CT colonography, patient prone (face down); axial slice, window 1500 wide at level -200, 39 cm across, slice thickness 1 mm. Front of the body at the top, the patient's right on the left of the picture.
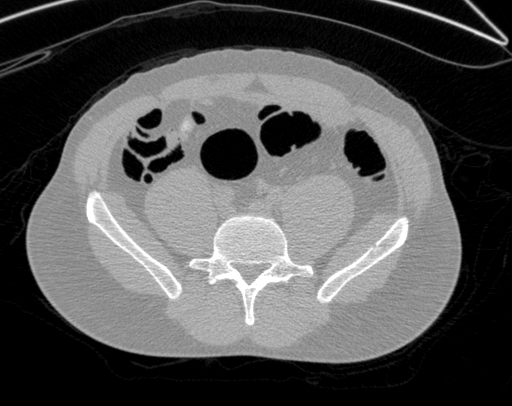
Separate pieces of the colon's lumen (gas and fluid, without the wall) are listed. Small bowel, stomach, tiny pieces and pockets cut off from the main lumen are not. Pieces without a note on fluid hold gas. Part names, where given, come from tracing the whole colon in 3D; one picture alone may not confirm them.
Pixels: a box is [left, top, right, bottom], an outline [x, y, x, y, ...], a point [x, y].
Height: about 2 cm below the top of the iliac crests. The open lumen of the colon shows in 3 places.
1. Sigmoid colon, near the midline: [201, 129, 256, 178]; 3.7 cm wide.
2. Sigmoid colon, on the patient's left: [261, 112, 319, 155]; 2.5 cm wide.
3. Junction of the sigmoid and descending colon, on the patient's left: [345, 131, 384, 175]; 2.3 cm wide.